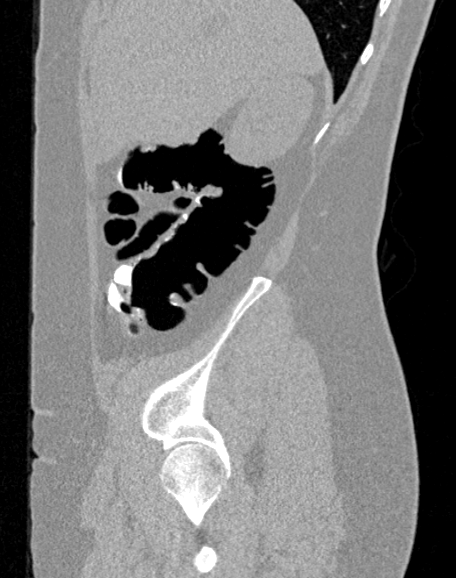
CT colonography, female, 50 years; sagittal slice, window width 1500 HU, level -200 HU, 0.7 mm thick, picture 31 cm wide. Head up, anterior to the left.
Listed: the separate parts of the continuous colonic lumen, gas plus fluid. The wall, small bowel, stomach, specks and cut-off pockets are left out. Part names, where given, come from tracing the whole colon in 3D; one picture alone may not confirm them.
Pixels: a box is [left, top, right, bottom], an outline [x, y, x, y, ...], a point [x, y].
Position: prone (face down), as the fluid layers on the front side.
The plane lies 9 cm right of the midline. 2 separate pieces of colon lumen.
1. Cecum-ascending junction: [109, 300, 129, 312]; 0.7 cm wide; 60% of it is fluid, tagged bright, near 870 HU, up to 9 mm deep, fluid at [109, 300, 121, 308].
2. Right colic (hepatic) flexure running into the ascending colon: outline [209, 129, 234, 162, 271, 172, 262, 174, 272, 179, 260, 186, 274, 185, 273, 198, 256, 226, 243, 222, 254, 233, 246, 248, 233, 245, 240, 251, 218, 275, 195, 263, 206, 286, 197, 293, 183, 283, 188, 300, 170, 292, 168, 303, 181, 309, 182, 319, 157, 329, 143, 307, 131, 305, 126, 286, 111, 284, 114, 273, 137, 258, 153, 257, 203, 206, 203, 197, 219, 198, 223, 188, 207, 183, 198, 191, 190, 182, 186, 187, 172, 179, 171, 190, 155, 192, 145, 179, 133, 189, 124, 185, 123, 169, 136, 149, 145, 154, 161, 145, 190, 147]; 3.6 cm wide; under 5% fluid, tagged (950 HU), fluid at [111, 258, 141, 291].